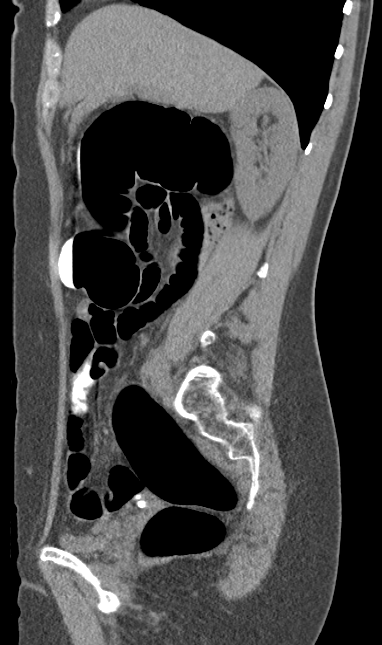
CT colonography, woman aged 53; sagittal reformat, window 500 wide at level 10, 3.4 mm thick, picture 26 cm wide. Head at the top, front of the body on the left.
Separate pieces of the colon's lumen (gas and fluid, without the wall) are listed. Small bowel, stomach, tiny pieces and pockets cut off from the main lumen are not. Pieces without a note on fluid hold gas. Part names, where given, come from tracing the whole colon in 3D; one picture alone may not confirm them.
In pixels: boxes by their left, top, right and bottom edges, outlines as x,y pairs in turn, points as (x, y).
Position: prone (lying on the front), as the fluid layers on the front side.
The plane lies 4 cm right of the midline. Colon lumen: 4 pieces.
| Part | Place | Width | Content |
| --- | --- | --- | --- |
| transverse colon | (l=58, t=233, r=138, b=307) | 3.7 cm | fluid fills about 15%, tagged bright, near 850 HU, up to 12 mm deep, fluid at (l=58, t=238, r=75, b=287) |
| transverse colon running into the hepatic flexure | outline (128,102,183,112,189,125,195,118,203,118,215,126,226,142,230,164,227,183,216,191,204,191,196,179,189,189,170,189,158,180,141,177,134,169,132,184,124,186,124,191,112,192,128,201,126,210,115,213,124,217,122,223,111,224,98,217,85,196,78,150,86,133,102,115) | 4.8 cm | a little fluid, tagged bright, near 260 HU, up to 3 mm deep, fluid at (l=78, t=149, r=81, b=170) |
| sigmoid colon near the rectum | outline (131,387,158,406,192,449,226,482,234,498,230,507,170,501,142,479,120,444,114,423,118,400) | 3.9 cm | gas |
| rectum | (l=143, t=508, r=222, b=554) | 3.1 cm | gas |